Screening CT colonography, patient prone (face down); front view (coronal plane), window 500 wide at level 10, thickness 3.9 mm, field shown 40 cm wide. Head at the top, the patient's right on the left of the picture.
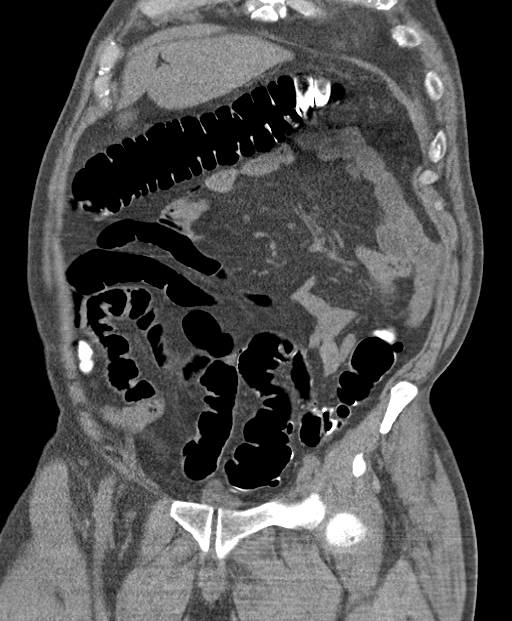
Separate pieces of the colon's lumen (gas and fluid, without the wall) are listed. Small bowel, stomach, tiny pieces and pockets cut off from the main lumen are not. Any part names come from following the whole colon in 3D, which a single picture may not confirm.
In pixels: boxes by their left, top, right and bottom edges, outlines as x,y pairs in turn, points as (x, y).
Colon lumen: 7 pieces.
1. Transverse colon, on the patient's right: outline (299,75,323,78,327,100,294,110,297,120,283,114,289,127,281,140,265,121,262,127,273,140,269,148,257,148,252,128,250,155,242,153,238,138,232,153,237,157,230,163,220,163,212,148,214,165,208,168,197,154,198,173,188,165,190,176,177,180,170,171,172,183,163,188,155,177,154,190,146,180,145,193,133,191,127,204,118,196,114,211,74,194,77,174,93,174,89,161,103,155,112,165,108,150,118,146,126,152,125,140,148,142,150,130,158,124,173,127,174,121,184,134,184,118,196,120,206,136,204,115,218,122,216,113,225,108,232,120,235,115,243,122,234,104,248,94,255,107,253,93,260,88,274,109,270,84,278,88,280,78,289,78,294,92); 3.4 cm wide; fluid fills about 10%, tagged (760 HU), fluid at (l=291, t=77, r=329, b=110).
2. Sigmoid colon, near the midline: outline (272,399,280,399,285,405,284,424,279,431,286,437,283,444,290,452,289,457,276,476,268,480,269,483,277,481,275,485,261,484,247,488,234,485,226,465,230,462,234,466,240,464,241,460,235,456,240,446,261,447,259,442,246,439,245,426,261,410,274,412,276,409,266,404); 2.7 cm wide; no fluid.
3. Sigmoid colon, near the midline: outline (261,335,269,335,276,338,277,345,275,352,279,356,273,355,271,360,276,364,275,366,273,368,267,367,263,371,268,375,268,380,266,385,262,386,250,381,239,367,240,357,249,347,250,343,257,336); 2.2 cm wide; filled with gas.
4. Sigmoid colon, on the patient's left: (l=293, t=356, r=305, b=386); 0.9 cm wide; filled with gas.
5. Sigmoid colon, on the patient's left: (l=301, t=418, r=318, b=444); 1.4 cm wide; filled with gas.
6. Sigmoid colon, on the patient's left: (l=338, t=406, r=348, b=416); 0.7 cm wide; gas-filled, no fluid.
7. Sigmoid colon, on the patient's left: outline (373,337,389,347,392,361,377,379,370,382,364,396,359,398,350,396,352,402,345,402,339,394,340,390,347,393,340,382,341,376,345,372,359,378,363,376,352,363,354,354,362,341); 2.7 cm wide; gas-filled; some tagged residue lies along the wall.